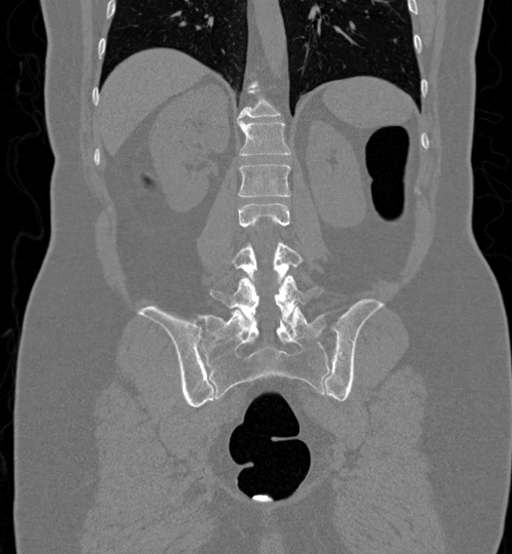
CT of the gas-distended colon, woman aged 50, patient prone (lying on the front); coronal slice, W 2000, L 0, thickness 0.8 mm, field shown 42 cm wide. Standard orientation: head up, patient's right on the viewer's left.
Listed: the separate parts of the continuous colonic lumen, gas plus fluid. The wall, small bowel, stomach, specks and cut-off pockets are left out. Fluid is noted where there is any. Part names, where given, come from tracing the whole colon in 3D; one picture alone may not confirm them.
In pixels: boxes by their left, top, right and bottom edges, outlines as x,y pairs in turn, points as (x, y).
Colon lumen: 2 pieces.
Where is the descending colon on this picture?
On the patient's left, (l=366, t=127, r=408, b=218), 3.4 cm wide.
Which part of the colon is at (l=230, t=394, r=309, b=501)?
Rectum near the sigmoid colon, 4.2 cm wide, a little fluid, tagged bright, near 1120 HU, fluid at (l=252, t=494, r=273, b=501).